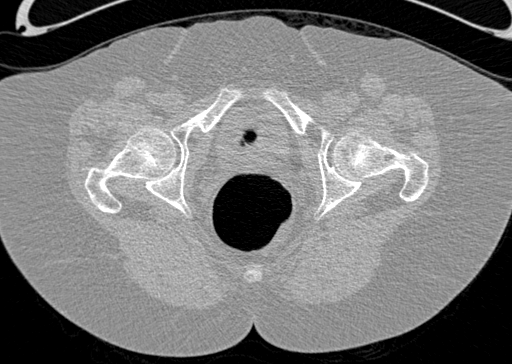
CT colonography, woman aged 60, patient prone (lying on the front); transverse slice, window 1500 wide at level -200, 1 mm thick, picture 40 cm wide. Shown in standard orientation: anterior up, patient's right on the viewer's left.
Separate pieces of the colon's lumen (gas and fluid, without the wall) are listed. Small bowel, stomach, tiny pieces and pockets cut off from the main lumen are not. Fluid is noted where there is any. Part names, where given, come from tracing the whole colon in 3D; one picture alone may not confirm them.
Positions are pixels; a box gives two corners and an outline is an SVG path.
Level: about 14 cm below the top of the iliac crests. Colon lumen: one piece.
Rectum, near the midline, at x1=213 y1=175 x2=291 y2=250: 5.3 cm wide.